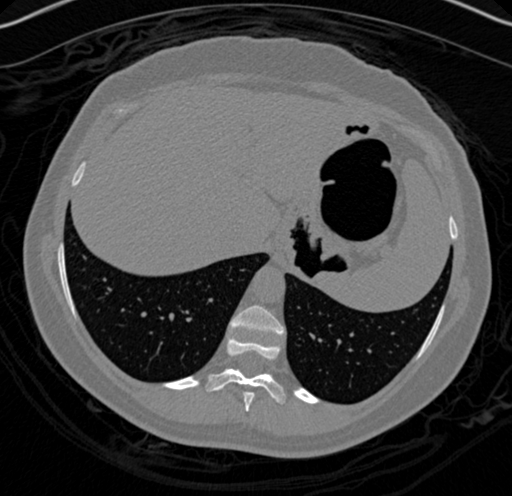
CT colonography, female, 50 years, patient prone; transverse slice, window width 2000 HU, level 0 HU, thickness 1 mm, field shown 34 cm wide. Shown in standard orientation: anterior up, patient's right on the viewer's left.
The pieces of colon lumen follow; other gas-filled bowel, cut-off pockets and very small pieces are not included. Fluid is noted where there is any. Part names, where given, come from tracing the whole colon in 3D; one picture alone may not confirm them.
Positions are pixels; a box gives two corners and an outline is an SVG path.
Level: about 17 cm above the iliac crests. One piece of colon lumen.
1. Splenic flexure, on the patient's left: x1=321 y1=139 x2=395 y2=240; 4.4 cm wide.